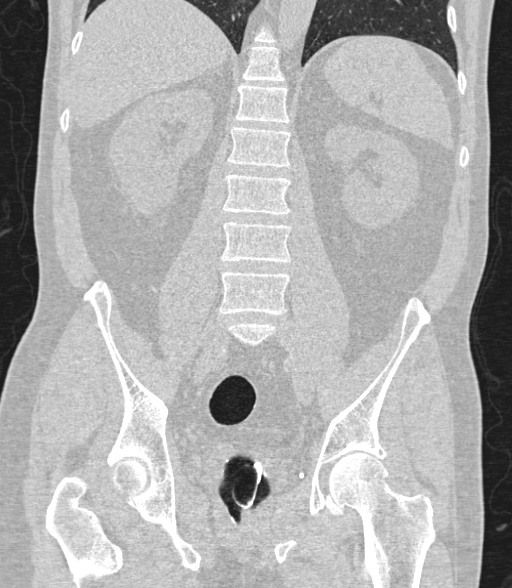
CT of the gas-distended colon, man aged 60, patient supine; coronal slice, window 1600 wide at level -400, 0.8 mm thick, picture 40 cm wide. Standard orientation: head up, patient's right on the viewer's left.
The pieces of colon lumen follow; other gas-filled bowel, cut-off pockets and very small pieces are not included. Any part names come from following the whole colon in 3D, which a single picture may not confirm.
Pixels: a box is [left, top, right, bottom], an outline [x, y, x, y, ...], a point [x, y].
Colon lumen: 3 pieces.
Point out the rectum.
Near the midline, outline [238, 457, 240, 460, 249, 460, 252, 462, 250, 466, 255, 473, 255, 480, 251, 496, 243, 500, 245, 503, 237, 499, 234, 487, 230, 487, 230, 497, 236, 504, 239, 512, 239, 518, 236, 520, 221, 496, 221, 489, 229, 483, 228, 480, 225, 480, 228, 476, 226, 473, 227, 464, 229, 461], 2.1 cm wide, gas-filled; some tagged residue lies along the wall; near the midline, [256, 476, 268, 497], 0.8 cm wide, gas-filled; some tagged residue lies along the wall.
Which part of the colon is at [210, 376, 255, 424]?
Sigmoid colon, 3.2 cm wide, filled with gas.